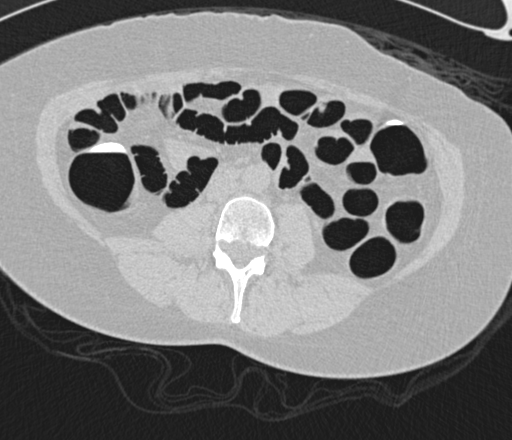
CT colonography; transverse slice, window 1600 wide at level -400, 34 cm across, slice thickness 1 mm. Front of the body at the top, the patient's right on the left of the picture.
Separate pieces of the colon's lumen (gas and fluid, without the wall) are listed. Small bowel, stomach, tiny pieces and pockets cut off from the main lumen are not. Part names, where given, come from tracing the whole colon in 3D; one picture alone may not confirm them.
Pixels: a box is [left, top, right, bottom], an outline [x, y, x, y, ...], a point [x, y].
Patient prone (lying on the front): fluid settles along the anterior wall.
The slice lies about 5 cm above the top of the iliac crests. Colon lumen: 4 pieces.
1. Ascending colon near the right colic (hepatic) flexure, on the patient's right: [69, 143, 133, 211]; 3.9 cm wide; about 10% fluid, contrast-tagged, about 1300 HU, up to 7 mm deep, fluid at [90, 143, 124, 153].
2. Descending colon, on the patient's left: [350, 238, 394, 277]; 2.3 cm wide; gas-filled, no fluid.
3. Transverse colon, on the patient's left: [371, 126, 425, 174]; 3.0 cm wide; gas-filled; some tagged residue lies along the wall.
4. Transverse colon, on the patient's left: [386, 202, 422, 241]; 2.2 cm wide; gas-filled, no fluid.